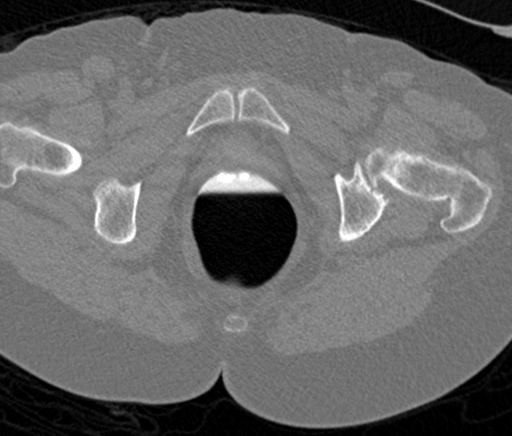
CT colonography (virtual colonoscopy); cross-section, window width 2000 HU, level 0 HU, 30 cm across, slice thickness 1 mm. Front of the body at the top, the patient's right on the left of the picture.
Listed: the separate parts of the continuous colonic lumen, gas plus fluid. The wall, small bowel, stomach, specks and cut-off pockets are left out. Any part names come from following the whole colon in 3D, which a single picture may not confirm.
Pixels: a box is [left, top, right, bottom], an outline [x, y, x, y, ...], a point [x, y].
Position: prone, as the fluid layers on the anterior side.
Level: about 15 cm below the top of the iliac crests. The open lumen of the colon shows in one place.
1. Rectum, near the midline: [193, 172, 295, 285]; 5.7 cm wide; about 15% fluid, tagged bright, near 780 HU, up to 15 mm deep, fluid at [199, 172, 280, 196].